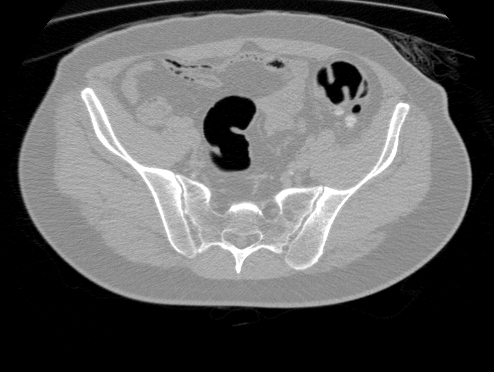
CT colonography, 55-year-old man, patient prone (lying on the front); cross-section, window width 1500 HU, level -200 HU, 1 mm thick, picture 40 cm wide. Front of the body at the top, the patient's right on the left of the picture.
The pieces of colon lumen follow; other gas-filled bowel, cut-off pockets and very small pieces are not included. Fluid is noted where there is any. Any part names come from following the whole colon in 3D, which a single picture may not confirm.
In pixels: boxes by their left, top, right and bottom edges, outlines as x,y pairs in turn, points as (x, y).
Height: about 7 cm below the iliac crests. 2 separate pieces of colon lumen.
| Part | Side | Place | Width |
| --- | --- | --- | --- |
| sigmoid colon | near the midline | (l=204, t=96, r=254, b=169) | 2.4 cm |
| sigmoid colon | on the patient's left | outline (336,62,343,62,353,66,361,78,352,97,350,94,350,87,344,84,340,87,342,99,338,102,333,102,328,96,325,87,319,82,318,74,320,71,325,70,326,81,331,85,336,78,332,64) | 1.7 cm |
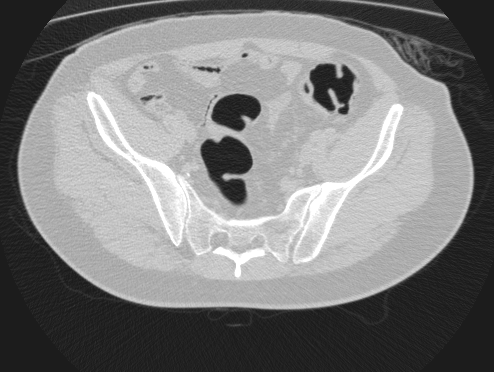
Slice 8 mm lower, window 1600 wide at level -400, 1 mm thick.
Colon lumen: 3 pieces.
| Part | Side | Place | Width |
| --- | --- | --- | --- |
| sigmoid colon near the rectum | near the midline | outline (225,137,241,143,248,150,251,159,250,167,246,171,241,173,227,171,220,176,225,182,242,181,245,194,241,202,235,202,224,194,219,184,210,175,202,155,201,149,207,140,217,144) | 2.6 cm |
| sigmoid colon | near the midline | (l=212, t=94, r=259, b=129) | 2.1 cm |
| sigmoid colon | on the patient's left | outline (326,64,334,66,334,76,337,79,340,79,344,75,344,66,353,76,351,82,352,90,346,103,347,110,345,113,339,110,346,104,338,99,336,92,331,87,326,92,333,109,328,109,314,97,315,87,310,78,311,72,317,66) | 1.9 cm |
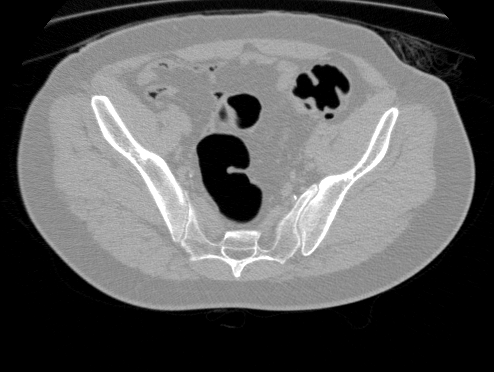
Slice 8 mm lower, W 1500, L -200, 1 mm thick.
The open lumen of the colon shows in 3 places.
| Part | Side | Place | Width |
| --- | --- | --- | --- |
| sigmoid colon near the rectum | near the midline | (l=197, t=134, r=260, b=220) | 3.2 cm |
| sigmoid colon | near the midline | outline (242,94,254,97,260,106,255,121,249,126,244,127,242,127,239,123,241,120,238,116,237,111,228,102,229,98) | 1.8 cm |
| sigmoid colon | on the patient's left | outline (318,65,321,67,327,65,335,68,347,81,348,89,346,91,336,84,333,87,338,101,335,107,326,104,321,109,318,107,316,99,313,96,301,97,294,92,297,87,297,79,302,74,307,76,313,86,315,87,319,83,319,79,312,70) | 1.7 cm |